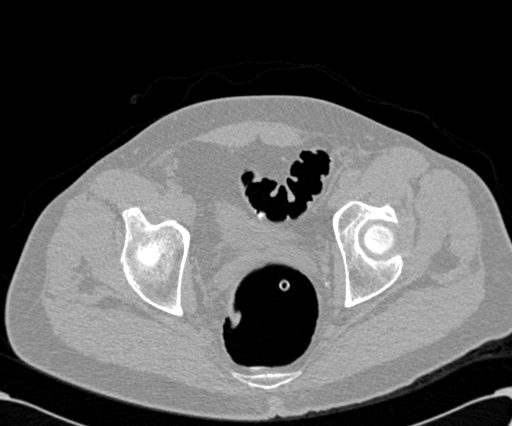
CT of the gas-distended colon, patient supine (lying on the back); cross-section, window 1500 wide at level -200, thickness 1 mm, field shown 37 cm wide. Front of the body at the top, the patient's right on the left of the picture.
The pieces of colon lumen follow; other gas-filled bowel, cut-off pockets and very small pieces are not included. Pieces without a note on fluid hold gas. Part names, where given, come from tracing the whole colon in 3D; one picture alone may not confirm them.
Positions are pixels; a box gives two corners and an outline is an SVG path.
Level: about 13 cm below the iliac crests. Colon lumen: 2 pieces.
1. Rectum: x1=223 y1=265 x2=317 y2=366; 5.5 cm wide.
2. Sigmoid colon, on the patient's left: outline M303 151L315 155L322 151L327 155V173L319 175L320 190L310 195L311 199L305 202L304 210L296 217L287 213L281 220L270 219L265 211H258L252 205L246 194L248 185L244 184L242 176L251 172L252 183H259L264 178L275 182L269 192L271 198L283 186L287 201L293 203L296 197L287 179L295 183L298 181V177L291 174V167L296 161L304 162L300 156Z; 1.6 cm wide.